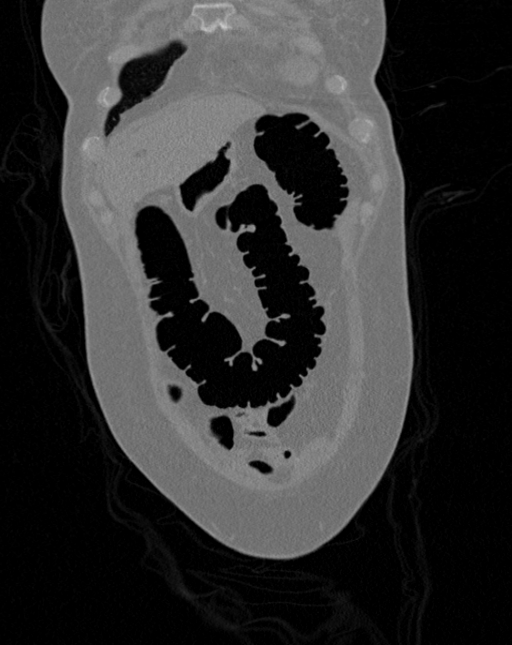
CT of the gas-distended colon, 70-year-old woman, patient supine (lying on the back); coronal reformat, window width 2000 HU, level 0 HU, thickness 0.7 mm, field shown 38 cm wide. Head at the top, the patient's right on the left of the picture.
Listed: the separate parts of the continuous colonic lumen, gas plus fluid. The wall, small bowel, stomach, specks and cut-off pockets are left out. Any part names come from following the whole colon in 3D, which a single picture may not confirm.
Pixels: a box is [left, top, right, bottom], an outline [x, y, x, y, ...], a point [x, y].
The open lumen of the colon shows in 3 places.
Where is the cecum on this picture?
On the patient's right, [170, 387, 180, 399], 0.7 cm wide, gas only.
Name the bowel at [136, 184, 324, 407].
Transverse colon near the hepatic flexure, 3.4 cm wide, gas only.
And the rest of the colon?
Transverse colon, on the patient's left, outline [290, 114, 308, 118, 295, 124, 295, 129, 312, 122, 318, 128, 313, 137, 321, 133, 327, 136, 324, 148, 333, 151, 336, 166, 346, 179, 339, 185, 347, 189, 347, 194, 338, 199, 345, 200, 345, 205, 332, 215, 330, 227, 315, 228, 313, 223, 308, 225, 297, 218, 294, 208, 302, 202, 295, 200, 303, 194, 294, 196, 294, 190, 288, 193, 283, 189, 276, 172, 255, 150, 255, 138, 265, 132, 257, 131, 258, 120], 4.1 cm wide, filled with gas.